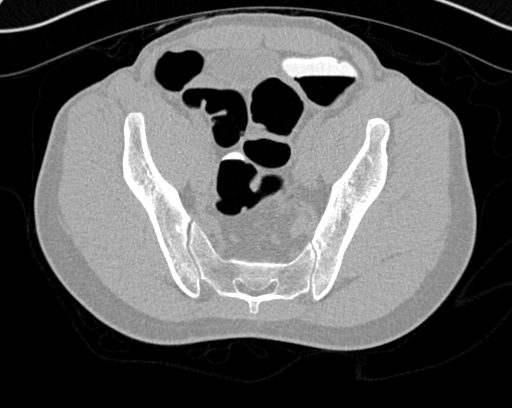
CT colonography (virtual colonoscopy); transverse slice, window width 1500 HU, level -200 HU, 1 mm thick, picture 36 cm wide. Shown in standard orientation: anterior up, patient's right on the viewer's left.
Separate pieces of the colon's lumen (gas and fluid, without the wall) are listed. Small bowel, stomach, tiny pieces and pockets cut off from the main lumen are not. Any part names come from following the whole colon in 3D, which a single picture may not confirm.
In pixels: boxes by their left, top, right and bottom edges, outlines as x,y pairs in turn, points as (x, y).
Patient prone: fluid settles along the front wall.
Height: about 9 cm below the iliac crests. Colon lumen: 4 pieces.
1. Colonic loop, near the midline: outline (233,152,243,155,243,162,255,169,255,173,248,182,248,187,253,193,260,190,265,177,276,177,280,185,275,191,263,195,252,206,242,205,237,213,229,214,217,207,217,203,222,199,217,183,222,158); 2.2 cm wide; 5% of it is fluid, tagged (760 HU), up to 7 mm deep, fluid at (l=222, t=152, r=244, b=161).
2. Colonic loop, near the midline: (l=244, t=139, r=289, b=167); 1.9 cm wide; gas only.
3. Colonic loop, near the midline: (l=251, t=78, r=302, b=134); 3.1 cm wide; gas-filled, no fluid.
4. Colonic loop, on the patient's left: (l=294, t=57, r=356, b=105); 3.0 cm wide; about 50% fluid, tagged bright, near 530 HU, up to 15 mm deep, fluid at (l=294, t=57, r=356, b=78).
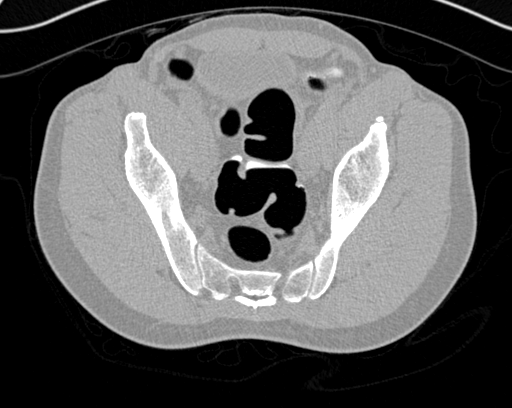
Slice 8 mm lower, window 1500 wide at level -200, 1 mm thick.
The open lumen of the colon shows in 3 places.
1. Colonic loop, across the midline: outline (234,156,268,164,267,169,278,169,279,166,274,165,283,164,293,172,294,186,302,189,305,205,301,219,290,233,270,225,265,218,265,211,277,200,274,191,268,194,258,210,246,215,236,214,233,207,229,207,227,213,218,208,215,198,218,178,224,164); 3.6 cm wide; fluid fills about 5%, tagged (610 HU), fluid at (l=230, t=156, r=269, b=170).
2. Colonic loop, near the midline: (l=229, t=227, r=269, b=261); 2.2 cm wide; gas only.
3. Colonic loop, near the midline: (l=244, t=89, r=294, b=160); 3.0 cm wide; gas only.
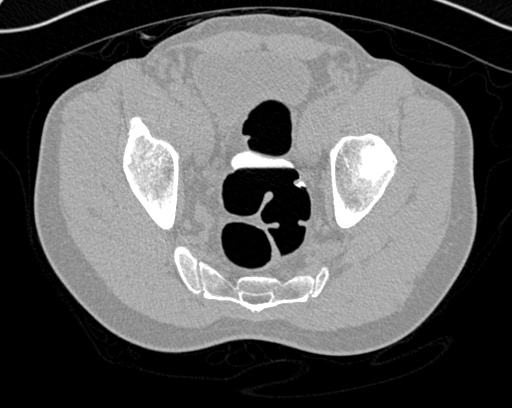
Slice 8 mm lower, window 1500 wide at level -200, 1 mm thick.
The open lumen of the colon shows in 3 places.
1. Colonic loop, near the midline: (l=222, t=223, r=270, b=267); 2.9 cm wide; filled with gas.
2. Colonic loop, near the midline: outline (245,151,289,162,298,176,292,184,307,193,308,218,296,221,304,227,303,237,289,252,281,253,268,229,277,229,280,223,265,222,261,216,274,197,271,190,263,194,257,210,251,214,230,212,225,207,224,181,235,172,234,156); 2.9 cm wide; fluid fills about 15%, contrast-tagged, about 690 HU, up to 15 mm deep, fluid at (l=233, t=151, r=292, b=171).
3. Colonic loop, near the midline: (l=243, t=101, r=290, b=155); 3.0 cm wide; filled with gas.